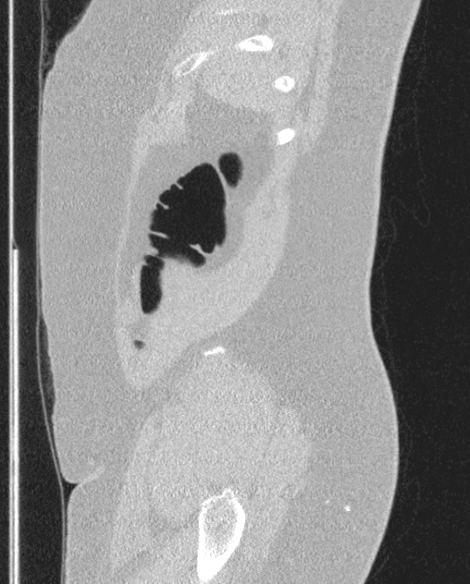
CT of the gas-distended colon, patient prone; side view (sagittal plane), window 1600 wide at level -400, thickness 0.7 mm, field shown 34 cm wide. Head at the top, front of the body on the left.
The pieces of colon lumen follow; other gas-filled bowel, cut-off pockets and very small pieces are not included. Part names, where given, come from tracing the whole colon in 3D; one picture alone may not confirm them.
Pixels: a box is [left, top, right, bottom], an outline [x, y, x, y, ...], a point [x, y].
The plane lies 14 cm right of the midline. The open lumen of the colon shows in 3 places.
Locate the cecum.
[133, 256, 162, 312], 1.9 cm wide, a trace of fluid; stretch from the hepatic flexure to the cecum, [150, 165, 224, 264], 4.0 cm wide, gas only.
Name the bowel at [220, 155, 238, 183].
Hepatic flexure, 1.3 cm wide, no fluid.